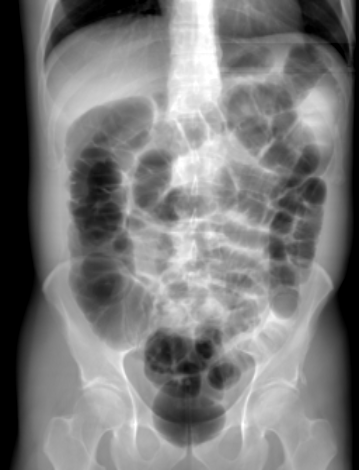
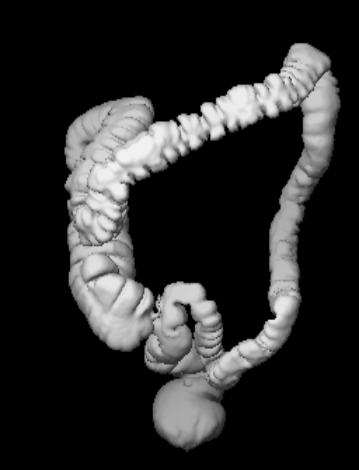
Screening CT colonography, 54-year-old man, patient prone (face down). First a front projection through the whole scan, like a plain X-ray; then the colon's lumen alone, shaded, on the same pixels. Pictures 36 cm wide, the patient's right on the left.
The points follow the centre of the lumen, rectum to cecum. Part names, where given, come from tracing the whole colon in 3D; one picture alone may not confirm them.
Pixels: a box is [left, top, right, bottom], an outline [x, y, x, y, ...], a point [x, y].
Rectum: [181, 442], [182, 418], [201, 385], [200, 366].
Upper rectum or lowest sigmoid colon: [200, 366], [182, 356], [161, 355].
Sigmoid colon: [161, 355], [172, 347], [171, 313], [194, 295], [209, 327], [207, 343], [222, 372], [222, 381], [239, 360], [272, 342], [286, 310], [288, 305].
Junction of the sigmoid and descending colon: [288, 305], [282, 300], [284, 266], [283, 250].
Descending colon: [283, 250], [290, 215], [304, 180], [319, 157], [324, 130], [320, 90], [309, 74].
Left colic (splenic) flexure: [309, 74], [307, 55], [299, 83].
Transverse colon: [299, 83], [273, 99], [237, 110], [201, 129], [166, 142], [133, 162], [109, 191], [102, 225], [87, 212], [95, 175], [119, 143], [132, 120].
Right colic (hepatic) flexure: [132, 120], [102, 124], [84, 143].
Ascending colon: [84, 143], [95, 180], [101, 218], [98, 249], [102, 255].
Cecum-ascending junction: [102, 255], [96, 284].
Cecum: [96, 284], [110, 315].
Length along the centre, lowest rectum to cecum: 173 cm. It holds 1,870 mL of gas and 90 mL of fluid. Most fluid lies in the descending colon (40 mL). The lumen is widest in the cecum (4.5 cm). The splenic flexure is 20 cm and the hepatic flexure 13 cm above the iliac crests.